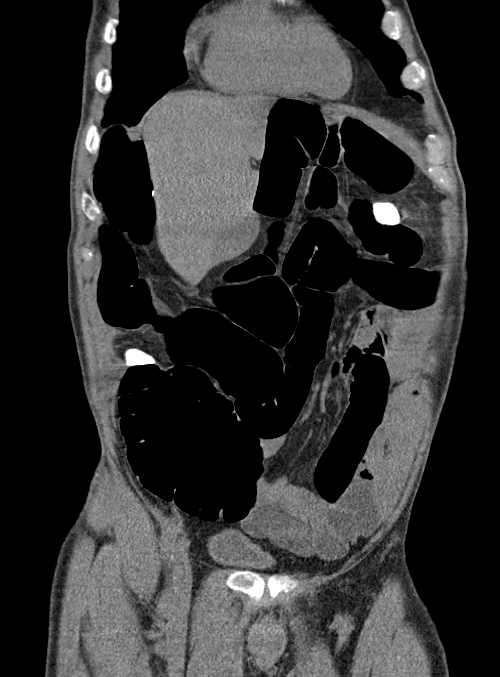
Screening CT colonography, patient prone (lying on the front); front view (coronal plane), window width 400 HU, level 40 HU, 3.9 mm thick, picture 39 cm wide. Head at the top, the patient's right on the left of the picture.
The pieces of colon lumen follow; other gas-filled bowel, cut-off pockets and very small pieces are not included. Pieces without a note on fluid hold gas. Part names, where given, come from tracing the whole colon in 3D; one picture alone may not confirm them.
Pixels: a box is [left, top, right, bottom], an outline [x, y, x, y, ...], a point [x, y].
The open lumen of the colon shows in 6 places.
| Part | Side | Place | Width | Content |
| --- | --- | --- | --- | --- |
| loop of colon | on the patient's right | [95, 132, 152, 237] | 4.2 cm | gas |
| loop of colon | on the patient's right | outline [103, 228, 114, 231, 130, 249, 136, 277, 127, 286, 133, 289, 137, 282, 143, 283, 155, 316, 177, 322, 192, 310, 213, 312, 272, 349, 281, 366, 275, 393, 262, 399, 227, 392, 205, 368, 176, 361, 169, 349, 168, 333, 155, 321, 143, 321, 134, 327, 108, 322, 99, 299, 104, 264] | 4.5 cm | gas |
| loop of colon | on the patient's right | [120, 366, 261, 520] | 7.0 cm | gas |
| loop of colon | on the patient's right | [126, 350, 153, 365] | 1.2 cm | fluid-filled, almost no gas, tagged (1560 HU) |
| loop of colon | near the midline | [217, 278, 296, 345] | 4.3 cm | gas |
| loop of colon | on the patient's left | [372, 204, 398, 224] | 1.5 cm | fluid-filled, almost no gas, tagged bright, near 1420 HU |